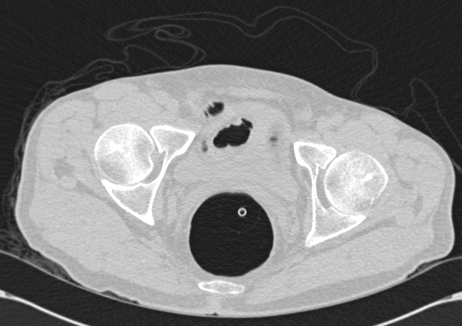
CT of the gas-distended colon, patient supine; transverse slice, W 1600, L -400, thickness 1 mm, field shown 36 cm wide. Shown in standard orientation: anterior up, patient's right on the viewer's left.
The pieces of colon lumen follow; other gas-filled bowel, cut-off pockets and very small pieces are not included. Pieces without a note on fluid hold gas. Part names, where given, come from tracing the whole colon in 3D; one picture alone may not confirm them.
Boxes give (left top right bottom), outlines (x y x y ...) and points (x y), in pixels.
The slice lies about 14 cm below the top of the iliac crests. Colon lumen: one piece.
| Part | Side | Place | Width |
| --- | --- | --- | --- |
| rectum | near the midline | (190 194 272 275) | 6.2 cm |